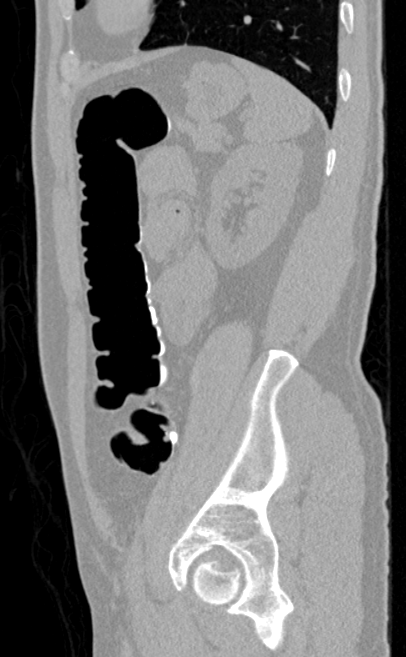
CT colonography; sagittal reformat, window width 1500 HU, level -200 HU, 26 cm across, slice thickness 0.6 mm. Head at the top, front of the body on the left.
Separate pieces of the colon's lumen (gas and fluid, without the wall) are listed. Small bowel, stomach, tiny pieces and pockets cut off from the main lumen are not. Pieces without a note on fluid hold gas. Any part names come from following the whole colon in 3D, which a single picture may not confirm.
Boxes give (left top right bottom), outlines (x y x y ...) and points (x y), in pixels.
The fluid lies against the posterior wall of the bowel, so the patient is supine.
The plane lies 7 cm left of the midline. 2 separate pieces of colon lumen.
| Part | Place | Width | Content |
| --- | --- | --- | --- |
| splenic flexure running into the transverse colon | outline (129 89 152 97 166 121 166 133 156 143 134 149 114 140 133 161 138 226 133 246 143 265 144 296 155 314 151 325 164 345 165 379 141 394 128 392 117 407 105 407 97 401 98 387 115 385 100 379 96 364 110 351 97 349 93 339 93 326 101 319 91 313 88 299 93 286 85 270 82 227 90 224 81 216 88 197 76 139 90 101 114 99) | 3.5 cm | under 5% fluid, tagged bright, near 630 HU, up to 6 mm deep, fluid at (146 299 156 324) and (157 341 165 385) |
| junction of the sigmoid and descending colon | outline (138 410 163 416 166 420 164 424 160 422 158 426 163 431 162 441 170 442 170 452 165 460 158 462 157 469 150 474 134 469 122 456 117 457 111 446 112 438 122 432 134 446 146 445 150 441 132 422 132 415) | 1.7 cm | gas |